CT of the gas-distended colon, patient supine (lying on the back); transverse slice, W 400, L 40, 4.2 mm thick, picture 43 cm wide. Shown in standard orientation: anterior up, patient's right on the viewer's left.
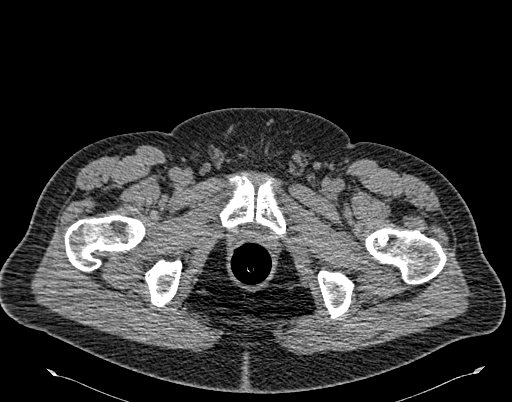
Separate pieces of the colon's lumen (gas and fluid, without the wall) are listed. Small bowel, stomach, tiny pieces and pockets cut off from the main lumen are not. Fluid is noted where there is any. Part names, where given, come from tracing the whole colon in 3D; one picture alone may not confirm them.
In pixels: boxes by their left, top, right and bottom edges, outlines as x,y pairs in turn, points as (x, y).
Height: about 18 cm below the top of the iliac crests. One piece of colon lumen.
1. Rectum, near the midline: (l=232, t=245, r=270, b=282); 3.1 cm wide.
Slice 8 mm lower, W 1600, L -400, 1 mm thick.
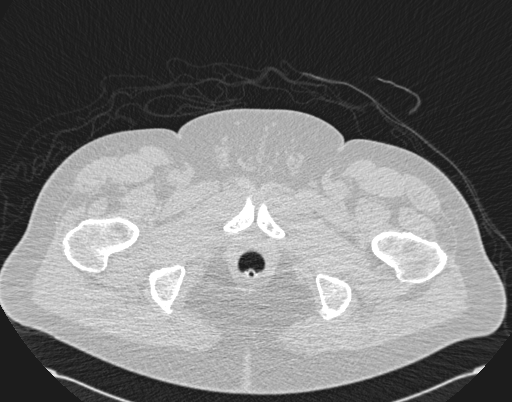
The open lumen of the colon shows in one place.
1. Rectum, near the midline: (l=239, t=252, r=263, b=270); 1.3 cm wide.